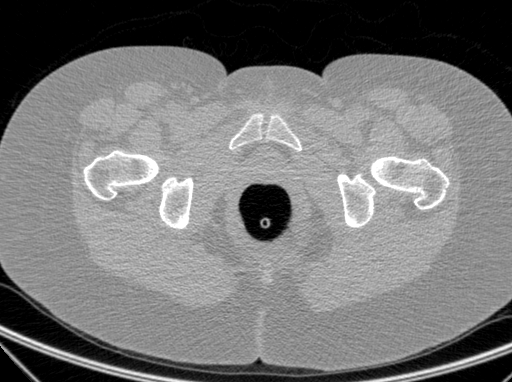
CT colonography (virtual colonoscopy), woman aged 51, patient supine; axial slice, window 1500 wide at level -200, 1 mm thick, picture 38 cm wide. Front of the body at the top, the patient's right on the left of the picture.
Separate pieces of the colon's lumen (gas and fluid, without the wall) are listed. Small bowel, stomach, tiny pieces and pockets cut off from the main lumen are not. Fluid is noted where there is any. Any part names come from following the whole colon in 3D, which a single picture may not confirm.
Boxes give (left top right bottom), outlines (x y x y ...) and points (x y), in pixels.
The slice lies about 14 cm below the iliac crests. One piece of colon lumen.
1. Rectum, near the midline: (239 185 289 239); 3.3 cm wide.